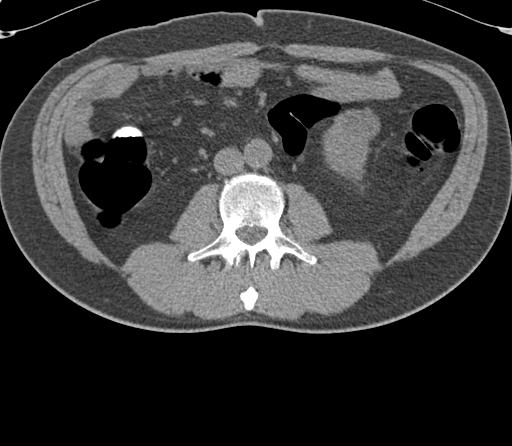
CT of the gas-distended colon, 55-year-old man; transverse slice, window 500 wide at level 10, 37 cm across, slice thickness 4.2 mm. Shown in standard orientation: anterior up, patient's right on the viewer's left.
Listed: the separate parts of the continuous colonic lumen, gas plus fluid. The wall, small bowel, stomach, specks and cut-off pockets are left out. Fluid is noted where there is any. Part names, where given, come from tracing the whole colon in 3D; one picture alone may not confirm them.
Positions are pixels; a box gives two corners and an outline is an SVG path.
The fluid lies against the front wall of the bowel, so the patient is prone.
The slice lies about 4 cm above the top of the iliac crests. 4 separate pieces of colon lumen.
1. Cecum near the ascending colon, on the patient's right: outline M124 128L135 129L140 134L144 154L142 158L121 153L119 157L130 166L144 169L149 181L146 191L133 204L116 210L92 200L83 188L80 174L87 164L101 165L109 152L103 149L87 155L86 147L92 143L110 146L118 139L115 134Z; 3.4 cm wide; 5% of it is fluid, tagged (810 HU), up to 9 mm deep, fluid at x1=114 y1=128 x2=140 y2=139.
2. Descending colon, on the patient's left: x1=407 y1=135 x2=428 y2=157; 0.9 cm wide.
3. Descending colon, on the patient's left: x1=414 y1=106 x2=455 y2=139; 2.3 cm wide.
4. Descending colon, on the patient's left: x1=447 y1=133 x2=458 y2=148; 0.5 cm wide.
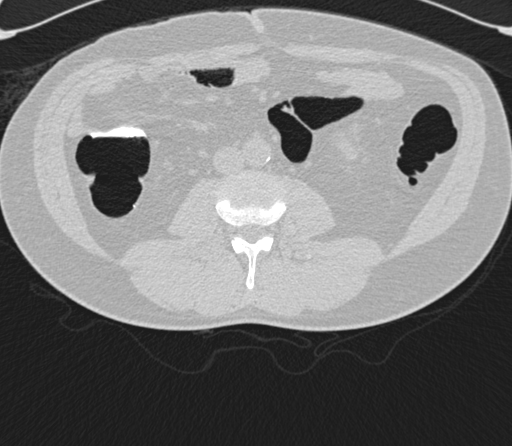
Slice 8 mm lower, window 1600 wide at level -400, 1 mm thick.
2 separate pieces of colon lumen.
1. Cecum near the ascending colon, on the patient's right: x1=76 y1=127 x2=149 y2=216; 3.9 cm wide; 10% of it is fluid, contrast-tagged, about 820 HU, up to 9 mm deep, fluid at x1=89 y1=127 x2=144 y2=139.
2. Descending colon, on the patient's left: outline M431 105L440 106L447 111L456 131L455 140L444 151H435L433 157L424 162L426 166L422 171L414 169V173L406 174L398 165L404 133L412 125L414 117Z; 3.0 cm wide.
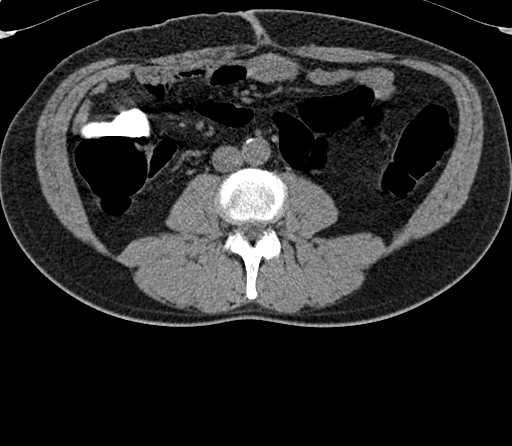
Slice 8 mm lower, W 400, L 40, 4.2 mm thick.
The open lumen of the colon shows in 3 places.
1. Cecum near the ascending colon, on the patient's right: x1=76 y1=111 x2=145 y2=193; 3.8 cm wide; 25% of it is fluid, contrast-tagged, about 970 HU, up to 21 mm deep, fluid at x1=98 y1=111 x2=145 y2=139.
2. Descending colon, on the patient's left: outline M391 166L398 169L414 182L411 187L403 191L404 196L400 193H396L391 190L385 181L387 171Z; 1.5 cm wide.
3. Descending colon, on the patient's left: outline M431 107L443 111L446 124L451 131V139L446 147L441 142L438 143L440 155L432 159L433 164L428 169L415 176L399 164L395 156L407 128L419 119L421 113Z; 2.7 cm wide.